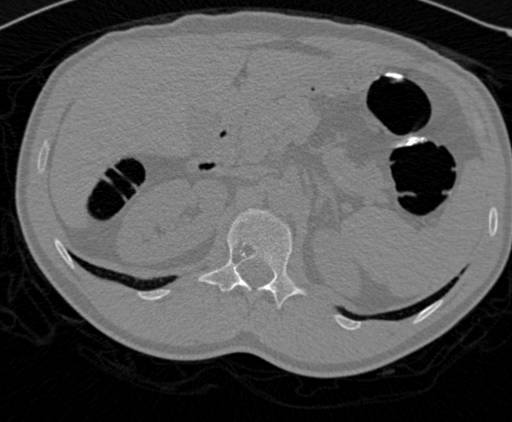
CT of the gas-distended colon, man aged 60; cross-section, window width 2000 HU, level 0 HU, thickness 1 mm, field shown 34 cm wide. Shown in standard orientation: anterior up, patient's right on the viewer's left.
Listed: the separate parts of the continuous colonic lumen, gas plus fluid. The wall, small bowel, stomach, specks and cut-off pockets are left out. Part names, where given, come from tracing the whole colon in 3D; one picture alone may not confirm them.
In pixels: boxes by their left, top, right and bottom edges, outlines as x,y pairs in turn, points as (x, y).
Position: prone (lying on the front), as the fluid layers on the anterior side.
The slice lies about 10 cm above the iliac crests. 4 separate pieces of colon lumen.
1. Right colic (hepatic) flexure, on the patient's right: outline (110,169,124,178,134,192,128,198,118,190,117,192,123,204,107,218,98,218,92,214,88,205,94,189,101,181,111,186,115,185,113,180,106,174); 1.9 cm wide; filled with gas.
2. Right colic (hepatic) flexure, on the patient's right: outline (129,159,133,159,138,162,143,168,144,176,143,180,139,184,126,177,116,166,122,160); 1.3 cm wide; gas-filled, no fluid.
3. Transverse colon near the splenic flexure, on the patient's left: (l=367, t=73, r=430, b=134); 3.2 cm wide; fluid fills about 5%, tagged bright, near 1010 HU, up to 7 mm deep, fluid at (l=385, t=73, r=402, b=82).
4. Descending colon near the splenic flexure, on the patient's left: (l=390, t=136, r=454, b=214); 3.3 cm wide; 5% of it is fluid, tagged bright, near 690 HU, up to 9 mm deep, fluid at (l=397, t=136, r=425, b=148).